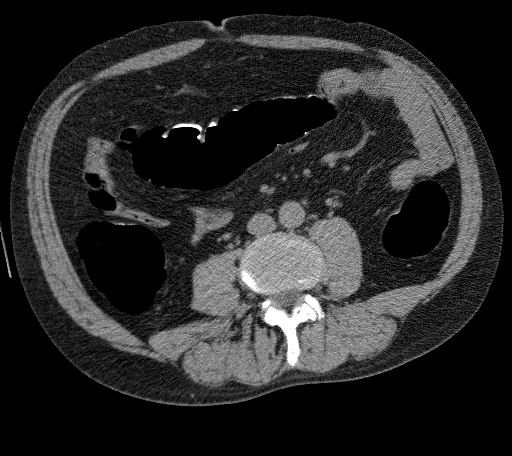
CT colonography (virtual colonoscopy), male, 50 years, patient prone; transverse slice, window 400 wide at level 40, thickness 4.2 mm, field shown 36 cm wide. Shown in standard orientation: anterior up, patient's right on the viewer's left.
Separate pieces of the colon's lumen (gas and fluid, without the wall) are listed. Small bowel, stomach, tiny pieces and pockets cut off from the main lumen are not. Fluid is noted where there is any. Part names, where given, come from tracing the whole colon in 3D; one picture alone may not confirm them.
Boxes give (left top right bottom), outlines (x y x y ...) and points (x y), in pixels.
The slice lies about 3 cm above the top of the iliac crests. 3 separate pieces of colon lumen.
| Part | Side | Place | Width | Content |
| --- | --- | --- | --- | --- |
| ascending colon | on the patient's right | (81 225 162 311) | 4.4 cm | gas |
| transverse colon | on the patient's right | outline (313 97 330 108 330 117 291 139 278 141 263 156 220 184 160 184 154 182 151 167 147 177 136 166 138 146 158 129 164 140 176 125 195 124 199 126 195 138 202 146 207 141 207 130 217 127 231 113 278 100 304 99 310 104) | 3.7 cm | a little fluid, tagged bright, near 590 HU, up to 4 mm deep, fluid at (175 124 199 129) |
| descending colon | on the patient's left | (384 183 447 256) | 3.2 cm | gas |
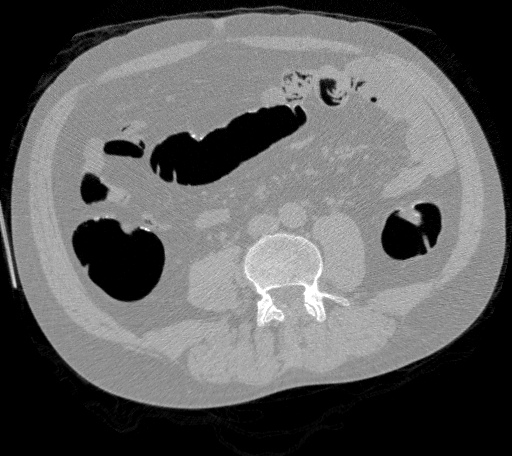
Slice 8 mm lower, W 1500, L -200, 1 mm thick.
The open lumen of the colon shows in 3 places.
| Part | Side | Place | Width |
| --- | --- | --- | --- |
| ascending colon | on the patient's right | (73 219 163 300) | 4.5 cm |
| transverse colon | on the patient's right | outline (276 106 286 106 294 115 298 106 305 120 220 177 184 184 177 181 174 168 170 180 160 175 158 162 153 169 152 154 169 137 187 133 199 142 246 113) | 3.0 cm |
| descending colon | on the patient's left | outline (421 204 431 204 438 210 440 228 434 244 431 246 428 236 422 232 424 253 419 251 403 259 393 257 384 249 382 242 382 234 388 218 393 213 400 219 419 227 424 222 423 214 415 206) | 2.6 cm |
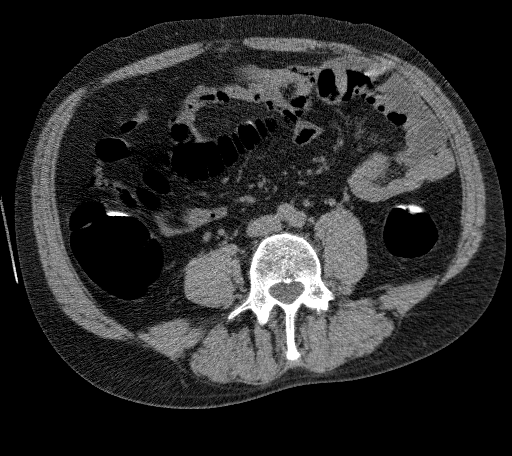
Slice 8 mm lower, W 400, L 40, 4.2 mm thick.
Colon lumen: 6 pieces.
| Part | Side | Place | Width | Content |
| --- | --- | --- | --- | --- |
| ascending colon | on the patient's right | (71 204 160 286) | 4.1 cm | gas, with bright residue at its wall |
| cecum | on the patient's right | (148 176 162 188) | 0.7 cm | gas |
| transverse colon | on the patient's right | (173 146 206 177) | 1.5 cm | gas |
| transverse colon | on the patient's right | outline (209 145 214 146 220 162 222 164 221 169 211 173 206 152 206 148) | 0.8 cm | gas |
| transverse colon | on the patient's right | (220 140 235 163) | 0.8 cm | gas |
| descending colon | on the patient's left | (385 207 436 255) | 2.7 cm | gas |